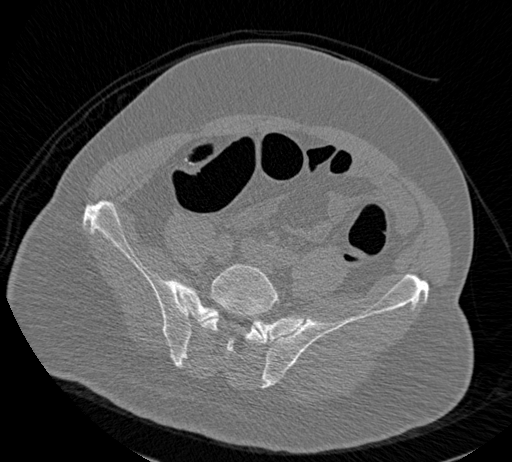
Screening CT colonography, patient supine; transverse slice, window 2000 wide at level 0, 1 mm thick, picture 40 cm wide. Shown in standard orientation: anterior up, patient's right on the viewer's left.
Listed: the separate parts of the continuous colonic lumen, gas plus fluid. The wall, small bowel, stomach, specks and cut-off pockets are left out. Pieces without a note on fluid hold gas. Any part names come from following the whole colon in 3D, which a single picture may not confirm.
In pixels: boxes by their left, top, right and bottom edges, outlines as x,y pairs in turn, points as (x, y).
Level: about 4 cm below the top of the iliac crests. 4 separate pieces of colon lumen.
Sigmoid colon, near the midline, at outline (245,137,253,143,254,166,241,189,227,204,214,211,200,212,184,207,177,198,174,172,196,176,233,142): 3.3 cm wide. Cecum, on the patient's right, at (l=191, t=145, r=211, b=161): 0.9 cm wide. Sigmoid colon, near the midline, at (l=262, t=133, r=302, b=179): 3.1 cm wide. Junction of the sigmoid and descending colon, on the patient's left, at (l=349, t=205, r=385, b=254): 2.4 cm wide.
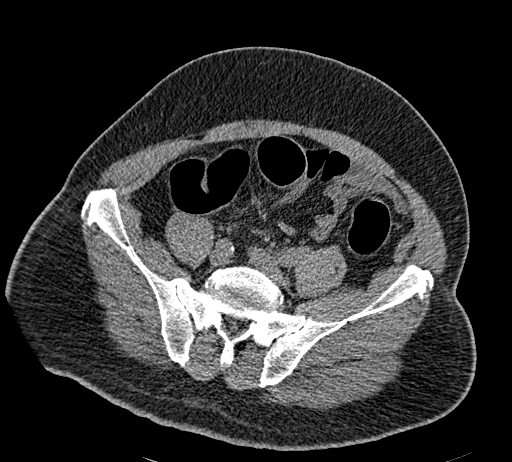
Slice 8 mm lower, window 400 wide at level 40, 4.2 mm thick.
3 separate pieces of colon lumen.
Sigmoid colon, on the patient's right, at outline (229,152,240,154,245,163,245,170,230,198,203,212,181,208,172,193,171,175,174,168,188,161,197,161,201,168,196,183,201,192,211,199,210,168): 2.4 cm wide. Sigmoid colon, near the midline, at (l=259, t=138, r=304, b=183): 3.2 cm wide. Junction of the sigmoid and descending colon, on the patient's left, at (l=350, t=203, r=388, b=251): 2.4 cm wide.
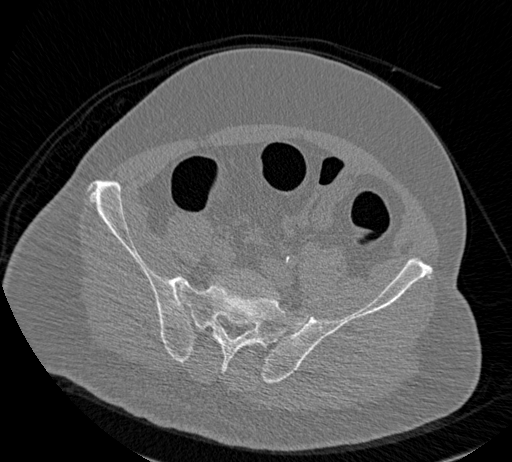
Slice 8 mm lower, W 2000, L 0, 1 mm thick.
Colon lumen: 3 pieces.
Sigmoid colon, on the patient's right, at (l=172, t=156, r=216, b=210): 3.0 cm wide. Sigmoid colon, on the patient's left, at (l=262, t=143, r=305, b=190): 3.3 cm wide. Junction of the sigmoid and descending colon, on the patient's left, at (l=352, t=192, r=388, b=239): 2.5 cm wide.